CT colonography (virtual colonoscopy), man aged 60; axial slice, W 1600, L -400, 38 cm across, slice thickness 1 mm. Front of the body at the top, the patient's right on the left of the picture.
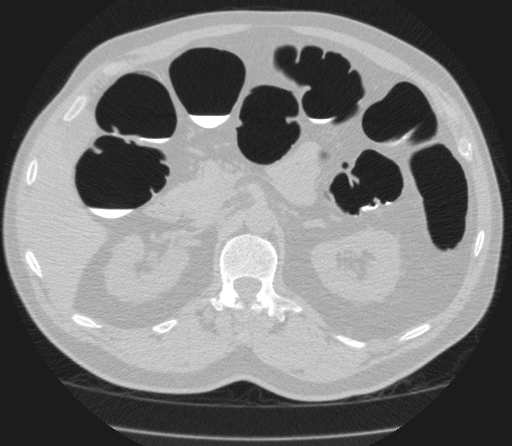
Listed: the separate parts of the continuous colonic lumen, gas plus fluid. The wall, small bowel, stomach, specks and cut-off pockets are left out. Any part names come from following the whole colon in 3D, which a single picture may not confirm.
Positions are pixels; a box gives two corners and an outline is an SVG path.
The fluid lies against the posterior wall of the bowel, so the patient is supine (face up).
The slice lies about 11 cm above the top of the iliac crests. 8 separate pieces of colon lumen.
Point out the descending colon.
On the patient's left, x1=362 y1=82 x2=435 y2=141, 3.2 cm wide, gas-filled, no fluid; on the patient's left, x1=411 y1=145 x2=466 y2=248, 3.5 cm wide, filled with gas.
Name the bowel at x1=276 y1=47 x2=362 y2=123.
Transverse colon, 3.4 cm wide, a little fluid, tagged bright, near 690 HU, up to 5 mm deep, fluid at x1=311 y1=117 x2=329 y2=123.
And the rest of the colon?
Ascending colon near the hepatic flexure, on the patient's right, x1=76 y1=136 x2=168 y2=219, 4.8 cm wide, about 5% fluid, contrast-tagged, about 1050 HU, up to 10 mm deep, fluid at x1=88 y1=206 x2=132 y2=219.
Transverse colon near the hepatic flexure, on the patient's right, x1=96 y1=74 x2=175 y2=142, 4.4 cm wide, a little fluid, tagged bright, near 640 HU, up to 4 mm deep, fluid at x1=143 y1=137 x2=168 y2=142.
Transverse colon, on the patient's right, x1=170 y1=48 x2=244 y2=127, 4.9 cm wide, fluid fills about 10%, tagged (1260 HU), up to 10 mm deep, fluid at x1=191 y1=114 x2=227 y2=127.
Sigmoid colon, near the midline, x1=237 y1=86 x2=298 y2=163, 3.7 cm wide, gas-filled, no fluid.
Sigmoid colon, on the patient's left, outline M366 150H372L394 163L398 168L402 186L393 200L382 202L374 196L373 205L369 202L359 206L355 213H350L338 204L330 188L340 174H345L351 189L354 183H360V179L352 170Z, 3.0 cm wide, gas, with bright residue at its wall.